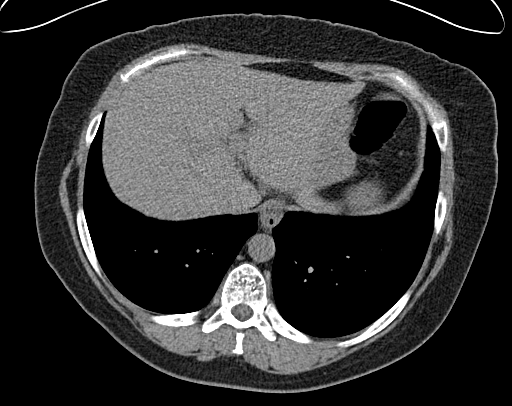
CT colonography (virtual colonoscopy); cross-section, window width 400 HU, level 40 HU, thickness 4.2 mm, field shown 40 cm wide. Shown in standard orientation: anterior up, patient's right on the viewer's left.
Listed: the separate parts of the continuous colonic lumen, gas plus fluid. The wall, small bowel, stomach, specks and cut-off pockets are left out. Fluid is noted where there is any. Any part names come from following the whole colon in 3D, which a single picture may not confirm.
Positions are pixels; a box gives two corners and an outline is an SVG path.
Position: prone (lying on the front), as the fluid layers on the front side.
Level: about 20 cm above the top of the iliac crests. 2 separate pieces of colon lumen.
Left colic (splenic) flexure, on the patient's left, at x1=352 y1=138 x2=378 y2=149: 0.8 cm wide. Left colic (splenic) flexure, on the patient's left, at x1=356 y1=94 x2=404 y2=140: 2.6 cm wide, fluid fills about 10%, untagged (20 HU), up to 7 mm deep, fluid at x1=376 y1=94 x2=399 y2=102.